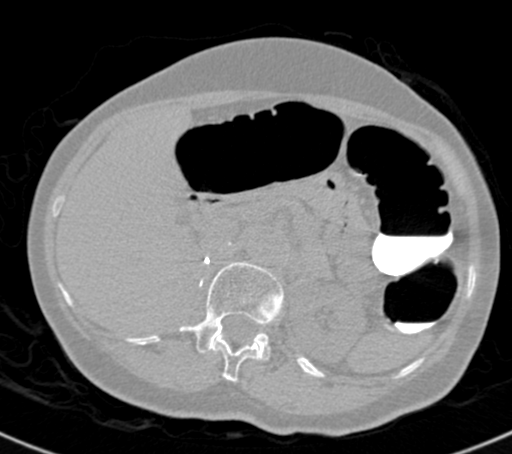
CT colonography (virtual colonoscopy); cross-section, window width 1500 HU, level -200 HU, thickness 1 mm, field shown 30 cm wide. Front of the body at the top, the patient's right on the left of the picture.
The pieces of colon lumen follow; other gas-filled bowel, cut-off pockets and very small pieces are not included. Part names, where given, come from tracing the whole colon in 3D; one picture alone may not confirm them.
Positions are pixels; a box gives two corners and an outline is an SVG path.
The fluid lies against the posterior wall of the bowel, so the patient is supine (face up).
Height: about 13 cm above the iliac crests. 3 separate pieces of colon lumen.
Transverse colon near the right colic (hepatic) flexure, across the midline, at x1=176 y1=102 x2=342 y2=193: 4.1 cm wide, gas-filled, no fluid. Transverse colon, on the patient's left, at outline M367 126L395 131L421 149L428 156L425 164L440 173L442 183L438 189L447 195L446 204L439 205L436 211L448 213V246L437 257L398 275L380 270L382 221L377 185L369 183L368 173L351 166L348 160L351 135Z: 3.7 cm wide, fluid fills about 25%, tagged bright, near 1070 HU, up to 26 mm deep, fluid at x1=380 y1=231 x2=450 y2=275. Descending colon near the left colic (splenic) flexure, on the patient's left, at x1=384 y1=264 x2=456 y2=333: 3.2 cm wide, about 10% fluid, contrast-tagged, about 990 HU, up to 8 mm deep, fluid at x1=393 y1=320 x2=434 y2=333.